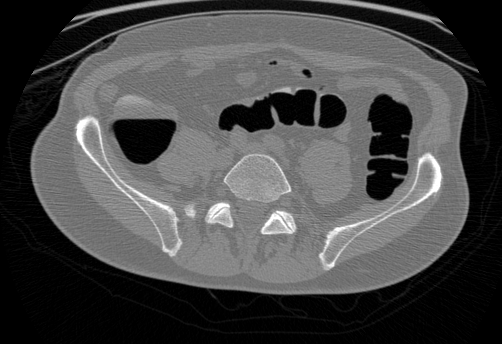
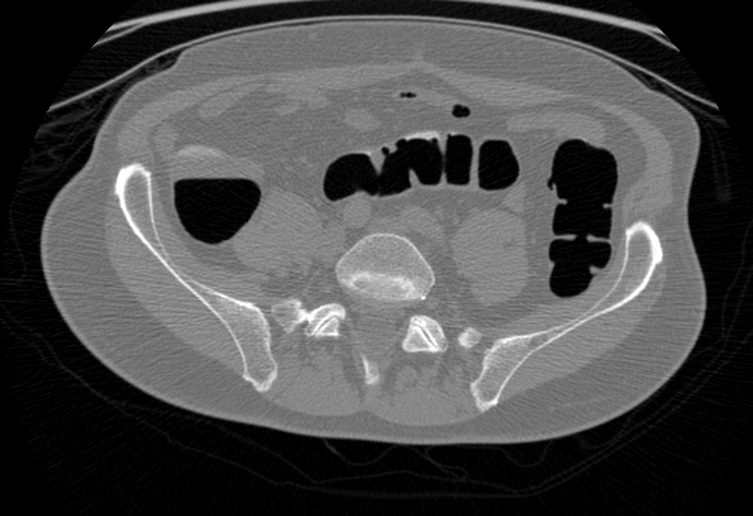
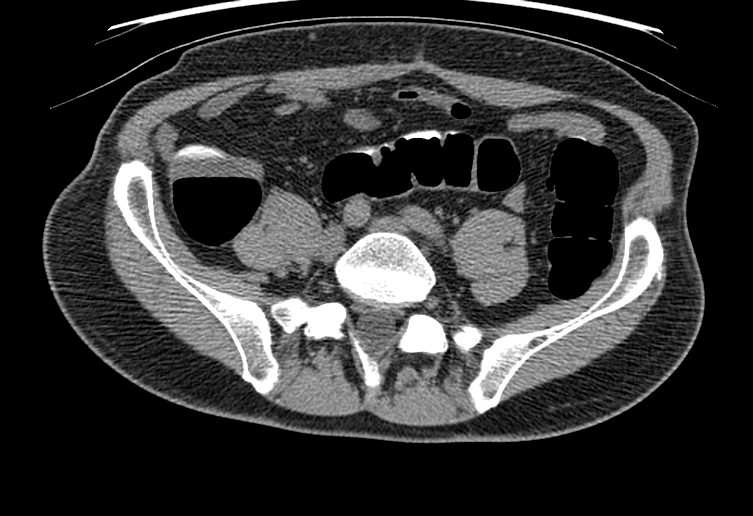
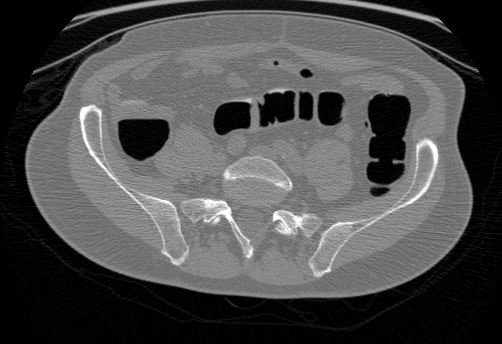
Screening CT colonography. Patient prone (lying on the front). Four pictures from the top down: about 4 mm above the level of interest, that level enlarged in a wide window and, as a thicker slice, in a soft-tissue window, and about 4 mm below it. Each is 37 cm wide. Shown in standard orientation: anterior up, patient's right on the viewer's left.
Height: about 3 cm below the iliac crests.
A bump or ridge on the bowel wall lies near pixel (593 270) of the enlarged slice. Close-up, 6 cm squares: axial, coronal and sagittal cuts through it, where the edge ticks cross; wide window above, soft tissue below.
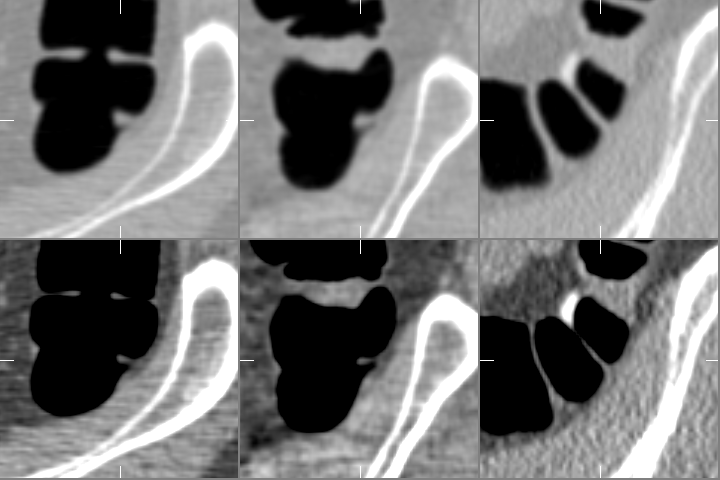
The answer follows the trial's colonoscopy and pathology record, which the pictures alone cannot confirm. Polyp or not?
No polyp was recorded on CT colonography or optical colonoscopy, so a look-alike is likely.